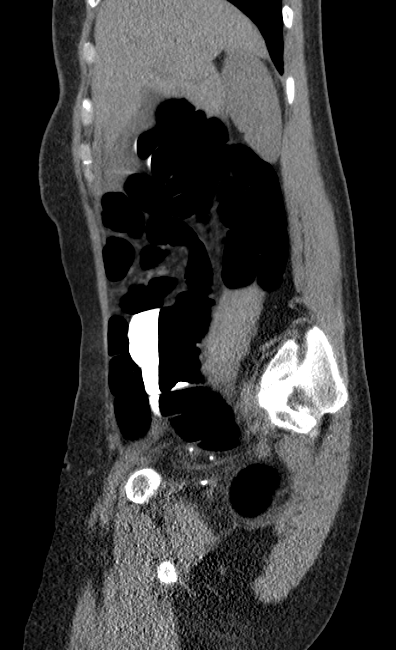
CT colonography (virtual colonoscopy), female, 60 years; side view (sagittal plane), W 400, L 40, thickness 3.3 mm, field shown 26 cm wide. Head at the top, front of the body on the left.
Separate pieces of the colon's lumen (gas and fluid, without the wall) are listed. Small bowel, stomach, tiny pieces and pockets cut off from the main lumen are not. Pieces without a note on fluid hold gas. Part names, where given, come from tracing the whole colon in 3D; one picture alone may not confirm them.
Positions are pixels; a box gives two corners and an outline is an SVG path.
The fluid lies against the anterior wall of the bowel, so the patient is prone (face down).
The plane lies 6 cm right of the midline. The open lumen of the colon shows in 3 places.
1. Loop of colon: outline M188 292H198L206 311L201 331L193 342L197 366L191 380H178L160 394L197 388L201 395L220 403L227 411L229 429L234 430L227 446H206L208 436L183 435L180 418L189 410H156L146 390L142 366L129 351L128 333L134 316L176 308L180 294Z; 4.2 cm wide; 30% of it is fluid, contrast-tagged, about 1750 HU, up to 26 mm deep, fluid at x1=128 y1=310 x2=166 y2=410.
2. Loop of colon: outline M175 103H186L191 109L190 117L198 113L204 122L218 123L224 134L222 143L215 145L223 147V169L208 187L206 204L179 213L172 208L187 188L174 193L171 181L178 176L176 172L182 162H176L169 174L162 175L148 163L161 144L157 143L146 155L139 151L142 136L160 128L165 107Z; 3.1 cm wide; almost all gas.
3. Loop of colon: x1=233 y1=468 x2=273 y2=511; 2.1 cm wide.